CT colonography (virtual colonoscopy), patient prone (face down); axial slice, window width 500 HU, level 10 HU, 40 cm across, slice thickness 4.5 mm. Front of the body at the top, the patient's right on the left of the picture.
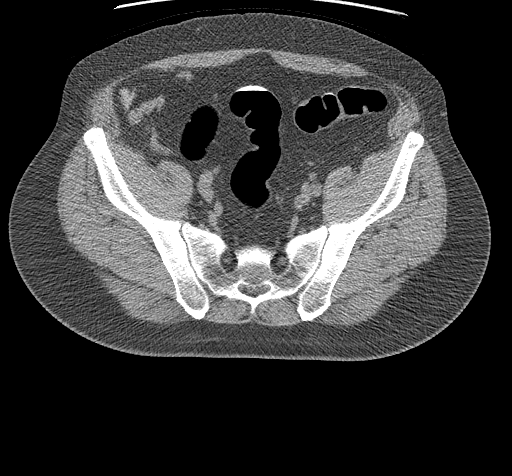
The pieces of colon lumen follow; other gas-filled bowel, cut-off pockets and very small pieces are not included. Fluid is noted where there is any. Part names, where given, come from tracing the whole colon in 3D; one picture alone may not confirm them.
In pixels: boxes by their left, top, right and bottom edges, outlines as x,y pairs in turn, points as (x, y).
Level: about 6 cm below the top of the iliac crests. Colon lumen: 4 pieces.
1. Sigmoid colon, on the patient's right: (l=183, t=110, r=214, b=157); 1.9 cm wide.
2. Sigmoid colon near the rectum, near the midline: outline (249,86,264,88,275,99,280,112,274,128,277,159,264,179,265,195,257,202,241,197,232,185,233,174,241,160,261,148,253,141,254,133,261,129,247,123,253,110,249,107,239,114,232,106,234,95,241,88); 2.5 cm wide; a little fluid, tagged bright, near 860 HU, up to 5 mm deep, fluid at (l=239, t=86, r=265, b=91).
3. Sigmoid colon, on the patient's left: outline (329,95,334,98,337,113,334,116,331,116,325,124,319,122,316,123,316,128,312,131,301,127,296,119,297,112,300,108,306,107,313,98,317,97,322,109,329,116,331,114,329,106,325,101,325,97); 1.6 cm wide.
4. Sigmoid colon, on the patient's left: (l=339, t=89, r=384, b=112); 1.5 cm wide.
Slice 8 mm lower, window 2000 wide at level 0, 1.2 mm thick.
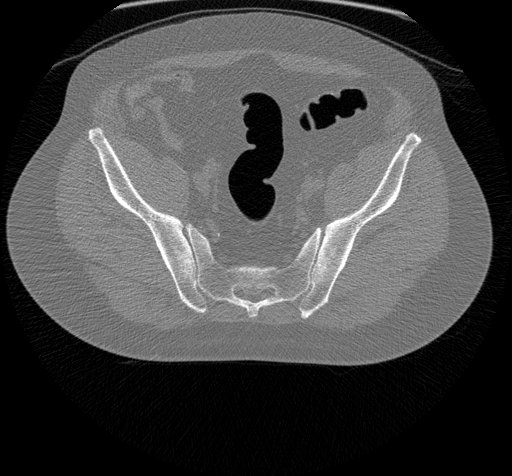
Colon lumen: 3 pieces.
1. Sigmoid colon near the rectum, near the midline: outline (252,93,271,98,281,117,282,154,271,175,261,180,272,187,274,198,261,218,245,214,229,187,230,171,238,158,257,146,247,140,249,127,244,121,250,104,243,103,243,99); 2.7 cm wide.
2. Sigmoid colon, on the patient's left: (l=301, t=114, r=309, b=129); 0.6 cm wide.
3. Sigmoid colon, on the patient's left: outline (353,89,360,91,365,101,365,107,361,108,358,106,354,108,353,113,348,116,335,114,334,122,327,126,317,128,310,112,310,104,319,104,320,98,325,95,339,99,342,91); 1.7 cm wide.
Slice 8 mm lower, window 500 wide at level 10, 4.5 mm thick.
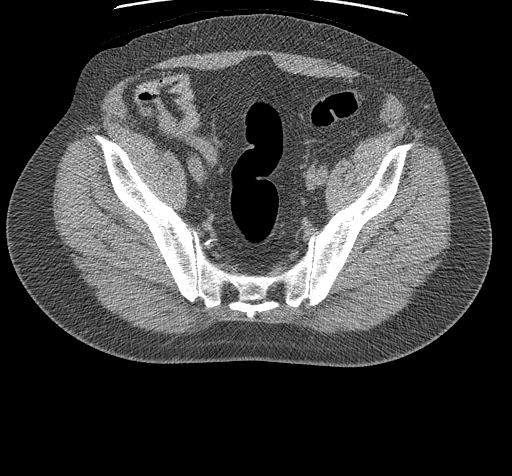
2 separate pieces of colon lumen.
1. Rectosigmoid region, near the midline: (l=232, t=105, r=281, b=238); 3.5 cm wide.
2. Sigmoid colon, on the patient's left: outline (346,93,351,95,355,103,355,108,353,110,346,115,339,116,333,107,328,106,327,111,332,120,326,124,318,124,314,121,313,112,319,104,325,103,328,98); 1.6 cm wide.